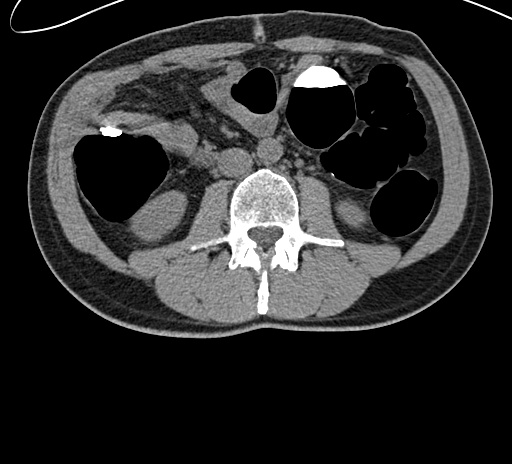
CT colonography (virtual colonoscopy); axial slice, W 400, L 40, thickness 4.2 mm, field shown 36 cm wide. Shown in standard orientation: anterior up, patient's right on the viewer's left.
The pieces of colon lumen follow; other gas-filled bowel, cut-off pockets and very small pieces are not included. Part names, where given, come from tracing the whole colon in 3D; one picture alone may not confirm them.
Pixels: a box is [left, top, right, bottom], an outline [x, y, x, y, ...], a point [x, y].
Position: prone (face down), as the fluid layers on the front side.
Height: about 5 cm above the iliac crests. 7 separate pieces of colon lumen.
1. Ascending colon, on the patient's right: outline [106, 128, 127, 136, 164, 170, 161, 180, 123, 218, 112, 219, 100, 213, 80, 183, 80, 177, 89, 177, 91, 166, 81, 165, 81, 159, 75, 156, 76, 147, 89, 133]; 4.4 cm wide; a little fluid, tagged bright, near 2380 HU, up to 7 mm deep, fluid at [95, 128, 121, 137].
2. Transverse colon, near the midline: [233, 69, 275, 112]; 2.5 cm wide; gas only.
3. Sigmoid colon, on the patient's left: [290, 67, 353, 147]; 3.5 cm wide; 20% of it is fluid, contrast-tagged, about 1170 HU, up to 15 mm deep, fluid at [295, 67, 344, 88].
4. Sigmoid colon, on the patient's left: outline [369, 128, 386, 133, 403, 151, 404, 158, 401, 161, 397, 157, 395, 168, 384, 178, 378, 177, 376, 167, 369, 164, 367, 169, 372, 176, 372, 184, 366, 187, 357, 186, 335, 174, 330, 150, 351, 134, 356, 135, 358, 142, 363, 142]; 2.7 cm wide; filled with gas.
5. Transverse colon, on the patient's left: [356, 65, 414, 125]; 2.6 cm wide; gas only.
6. Descending colon, on the patient's left: [372, 171, 432, 234]; 3.5 cm wide; gas only.
7. Transverse colon, on the patient's left: outline [416, 112, 421, 117, 423, 125, 423, 134, 408, 143, 404, 143, 392, 130, 400, 122]; 1.6 cm wide; filled with gas.